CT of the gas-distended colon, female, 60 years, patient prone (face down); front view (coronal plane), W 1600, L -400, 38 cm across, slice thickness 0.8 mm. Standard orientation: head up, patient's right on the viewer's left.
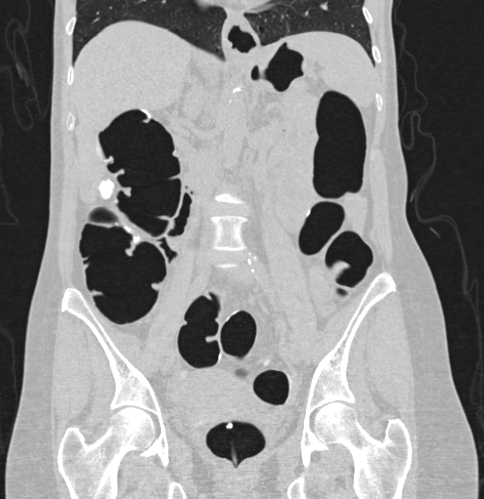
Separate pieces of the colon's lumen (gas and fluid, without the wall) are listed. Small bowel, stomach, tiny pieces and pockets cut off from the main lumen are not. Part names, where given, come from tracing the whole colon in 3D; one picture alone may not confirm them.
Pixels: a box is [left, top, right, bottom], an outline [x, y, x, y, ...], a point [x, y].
11 separate pieces of colon lumen.
1. Cecum near the ascending colon, on the patient's right: [80, 224, 165, 323]; 3.9 cm wide; gas-filled; some tagged residue lies along the wall.
2. Ascending colon near the cecum, on the patient's right: [92, 210, 113, 220]; 0.9 cm wide; filled with gas.
3. Transverse colon running into the right colic (hepatic) flexure, on the patient's right: outline [135, 110, 145, 115, 143, 123, 153, 120, 170, 135, 171, 155, 177, 159, 179, 168, 167, 178, 179, 179, 177, 206, 171, 216, 155, 216, 167, 221, 158, 235, 143, 229, 118, 206, 119, 193, 130, 197, 132, 188, 118, 180, 125, 173, 122, 167, 114, 172, 108, 168, 114, 157, 106, 157, 99, 137, 117, 117]; 4.3 cm wide; gas-filled; some tagged residue lies along the wall.
4. Ascending colon near the right colic (hepatic) flexure, on the patient's right: [100, 181, 112, 198]; 0.9 cm wide; filled with fluid, contrast-tagged, about 1330 HU.
5. Sigmoid colon, near the midline: [178, 294, 218, 367]; 2.2 cm wide; gas-filled, no fluid.
6. Rectum, near the midline: [207, 422, 264, 463]; 2.4 cm wide; gas only.
7. Sigmoid colon, near the midline: [221, 311, 255, 356]; 2.6 cm wide; filled with gas.
8. Sigmoid colon, on the patient's left: [254, 371, 287, 404]; 2.5 cm wide; no fluid.
9. Descending colon, on the patient's left: outline [322, 202, 339, 205, 343, 211, 343, 218, 338, 229, 325, 243, 316, 252, 308, 254, 303, 252, 300, 247, 300, 233, 312, 208]; 2.5 cm wide; gas only.
10. Splenic flexure running into the transverse colon, on the patient's left: [314, 91, 365, 197]; 3.9 cm wide; gas only.
11. Descending colon near the sigmoid colon, on the patient's left: outline [344, 232, 356, 234, 369, 248, 372, 256, 364, 275, 352, 286, 337, 282, 345, 269, 350, 267, 351, 265, 348, 262, 342, 259, 337, 259, 330, 265, 326, 262, 329, 247]; 2.2 cm wide; filled with gas.